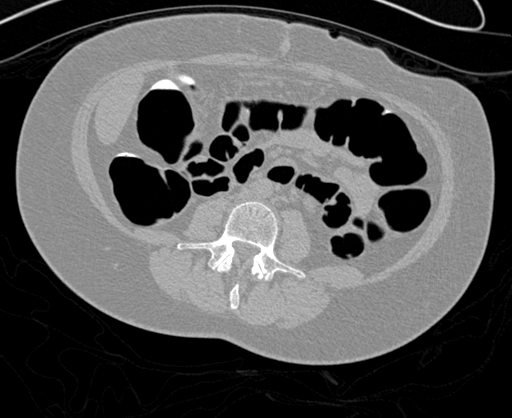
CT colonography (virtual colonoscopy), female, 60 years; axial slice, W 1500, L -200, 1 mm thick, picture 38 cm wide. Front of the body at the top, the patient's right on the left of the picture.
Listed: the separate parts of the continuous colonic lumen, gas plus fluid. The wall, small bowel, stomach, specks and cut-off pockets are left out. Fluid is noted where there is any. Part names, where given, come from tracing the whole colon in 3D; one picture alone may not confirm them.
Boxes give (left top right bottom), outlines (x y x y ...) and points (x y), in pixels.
The fluid lies against the front wall of the bowel, so the patient is prone (lying on the front).
Level: about 4 cm above the iliac crests. 8 separate pieces of colon lumen.
Ascending colon, on the patient's right, at (109 157 189 224): 3.7 cm wide, gas-filled; some tagged residue lies along the wall. Transverse colon, on the patient's right, at (137 80 193 163): 3.9 cm wide, 5% of it is fluid, tagged (800 HU), up to 8 mm deep, fluid at (151 80 178 90). Transverse colon near the hepatic flexure, on the patient's right, at (185 143 201 159): 0.7 cm wide. Transverse colon, near the midline, at (222 103 238 130): 1.0 cm wide. Transverse colon, near the midline, at (246 102 305 130): 1.9 cm wide. Transverse colon, on the patient's left, at outline (359 99 376 102 383 109 382 116 393 114 402 121 425 162 425 171 419 178 406 184 379 184 371 177 370 167 382 162 380 155 365 157 353 153 348 135 342 144 334 144 332 134 328 140 320 137 314 124 318 109 326 109 339 100 350 101 354 107): 3.2 cm wide. Descending colon, on the patient's left, at (368 224 381 240): 0.8 cm wide. Descending colon, on the patient's left, at (379 190 429 230): 3.0 cm wide.